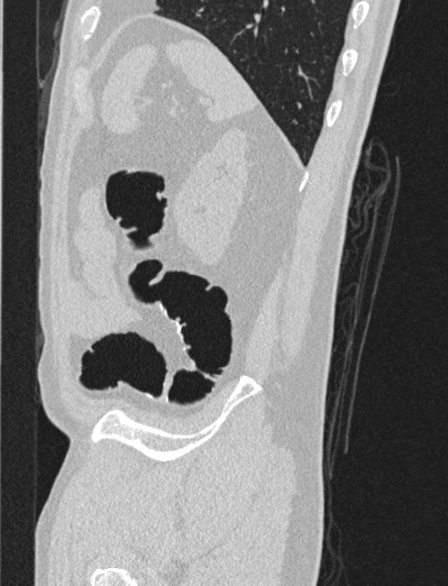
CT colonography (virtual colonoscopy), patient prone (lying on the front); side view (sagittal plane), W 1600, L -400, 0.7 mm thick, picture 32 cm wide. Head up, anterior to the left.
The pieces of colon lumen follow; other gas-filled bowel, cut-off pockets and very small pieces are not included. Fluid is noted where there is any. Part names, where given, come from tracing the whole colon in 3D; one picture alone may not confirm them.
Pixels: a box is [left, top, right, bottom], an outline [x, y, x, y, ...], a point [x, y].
The plane lies 9 cm left of the midline. 4 separate pieces of colon lumen.
Colon at [81, 332, 165, 395]: 3.3 cm wide. Colon at [106, 172, 165, 246]: 3.2 cm wide. Colon at outline [154, 259, 161, 267, 148, 281, 149, 286, 159, 283, 166, 273, 181, 272, 203, 278, 207, 282, 205, 291, 214, 286, 225, 294, 223, 312, 229, 320, 231, 340, 227, 363, 218, 367, 220, 373, 202, 371, 189, 355, 192, 346, 186, 343, 182, 332, 187, 326, 185, 321, 180, 322, 179, 316, 170, 317, 160, 299, 144, 301, 133, 290, 130, 276, 137, 265]: 3.1 cm wide, gas, with bright residue at its wall. Colon at [169, 370, 213, 403]: 2.1 cm wide.